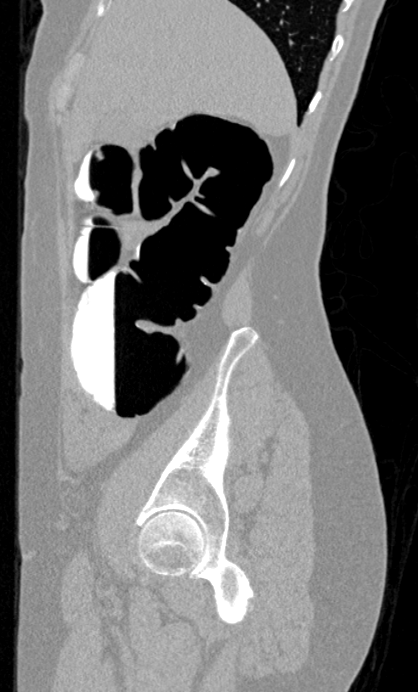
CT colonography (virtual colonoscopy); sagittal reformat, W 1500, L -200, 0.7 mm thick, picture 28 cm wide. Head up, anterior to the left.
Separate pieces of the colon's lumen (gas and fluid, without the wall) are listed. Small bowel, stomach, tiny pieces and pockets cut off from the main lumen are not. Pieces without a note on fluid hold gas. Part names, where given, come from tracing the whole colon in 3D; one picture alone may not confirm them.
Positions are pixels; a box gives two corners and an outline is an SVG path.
Patient prone (lying on the front): fluid settles along the front wall.
The plane lies 9 cm right of the midline. 3 separate pieces of colon lumen.
Colonic loop at outline M197 114L252 130L267 148L271 174L234 242L224 247L229 254L224 273L216 282L199 276L210 296L191 305L192 318L177 316L169 325L148 318L133 322L147 334L175 339L174 363L184 358L185 365L176 385L148 411L122 416L95 402L79 383L71 357L74 317L82 294L110 272L142 282L131 261L140 259L146 238L167 226L185 203L215 215L195 197L203 199V182L221 171L208 166L195 178L183 158L181 168L192 182L186 194L178 200L168 196L171 207L158 218H144L140 207L142 148L155 151L163 130Z: 5.6 cm wide, fluid fills about 15%, tagged bright, near 720 HU, up to 31 mm deep, fluid at x1=71 y1=272 x2=117 y2=412. Colonic loop at x1=73 y1=227 x2=119 y2=281: 2.8 cm wide, about 40% fluid, tagged bright, near 740 HU, up to 13 mm deep, fluid at x1=73 y1=227 x2=92 y2=281. Colonic loop at x1=74 y1=145 x2=132 y2=214: 2.5 cm wide, fluid fills about 20%, contrast-tagged, about 780 HU, up to 14 mm deep, fluid at x1=74 y1=152 x2=94 y2=203.